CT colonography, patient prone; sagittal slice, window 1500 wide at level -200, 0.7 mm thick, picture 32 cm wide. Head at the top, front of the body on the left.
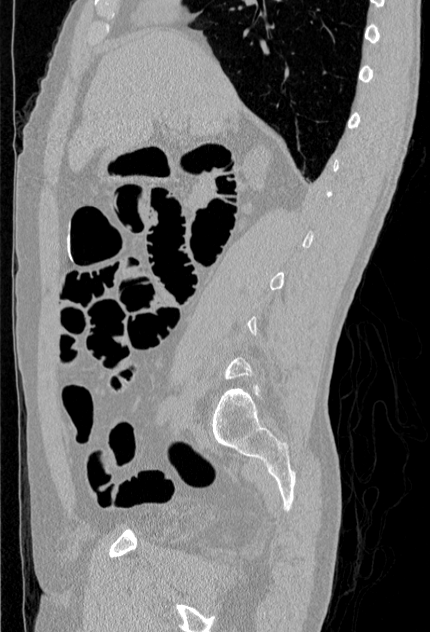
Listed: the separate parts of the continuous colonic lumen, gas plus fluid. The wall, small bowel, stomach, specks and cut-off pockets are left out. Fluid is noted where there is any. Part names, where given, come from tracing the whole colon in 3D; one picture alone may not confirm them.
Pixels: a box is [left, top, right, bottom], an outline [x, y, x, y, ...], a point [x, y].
The plane lies 4 cm right of the midline. Colon lumen: 2 pieces.
1. Transverse colon: [67, 207, 121, 264]; 3.5 cm wide; a little fluid, tagged (440 HU), up to 3 mm deep, fluid at [67, 229, 70, 247].
2. Sigmoid colon near the rectum: outline [175, 443, 188, 445, 210, 465, 214, 473, 211, 482, 198, 486, 189, 484, 182, 478, 170, 460, 169, 450]; 2.1 cm wide.